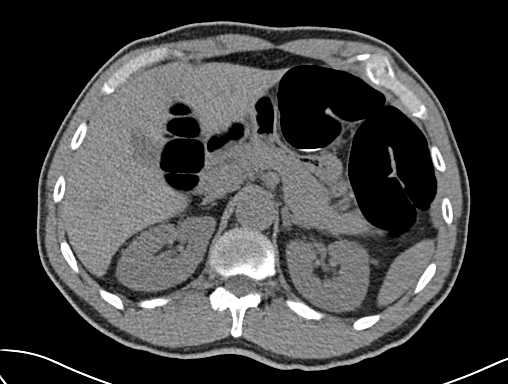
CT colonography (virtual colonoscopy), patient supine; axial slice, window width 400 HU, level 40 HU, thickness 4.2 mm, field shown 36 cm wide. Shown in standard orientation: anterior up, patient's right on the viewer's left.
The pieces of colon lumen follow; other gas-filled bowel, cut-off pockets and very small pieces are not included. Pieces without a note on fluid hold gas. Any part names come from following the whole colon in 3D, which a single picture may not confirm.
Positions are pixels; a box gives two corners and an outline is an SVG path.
Level: about 12 cm above the top of the iliac crests. The open lumen of the colon shows in 5 places.
1. Right colic (hepatic) flexure, on the patient's right: x1=163 y1=140 x2=201 y2=171; 2.2 cm wide.
2. Right colic (hepatic) flexure, on the patient's right: x1=170 y1=175 x2=194 y2=186; 0.8 cm wide.
3. Right colic (hepatic) flexure, on the patient's right: x1=173 y1=121 x2=194 y2=135; 0.9 cm wide.
4. Transverse colon, on the patient's left: outline M303 66L345 73L380 94L383 102L365 116L353 119L343 117L326 103L322 113L337 124L335 136L322 146H296L282 129L279 94L284 76Z; 3.4 cm wide.
5. Descending colon, on the patient's left: x1=349 y1=107 x2=434 y2=227; 3.0 cm wide.
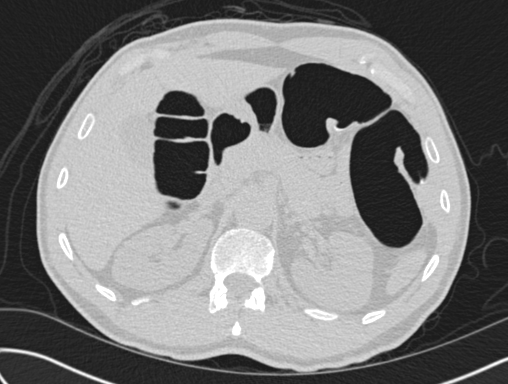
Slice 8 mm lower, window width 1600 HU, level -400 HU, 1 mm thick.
The open lumen of the colon shows in 5 places.
1. Right colic (hepatic) flexure, on the patient's right: x1=154 y1=117 x2=207 y2=138; 1.4 cm wide.
2. Right colic (hepatic) flexure, on the patient's right: x1=154 y1=140 x2=208 y2=198; 2.9 cm wide.
3. Right colic (hepatic) flexure, on the patient's right: x1=157 y1=91 x2=203 y2=115; 1.6 cm wide.
4. Transverse colon, on the patient's left: x1=282 y1=64 x2=390 y2=146; 3.9 cm wide.
5. Descending colon, on the patient's left: x1=350 y1=111 x2=426 y2=246; 3.9 cm wide.
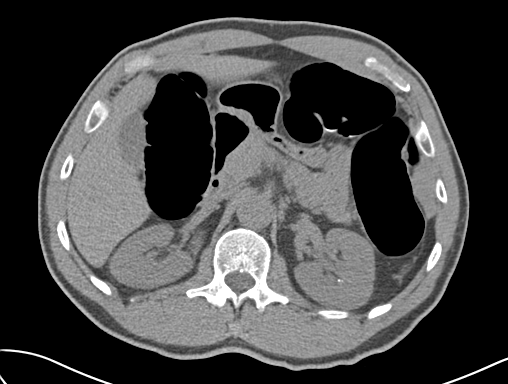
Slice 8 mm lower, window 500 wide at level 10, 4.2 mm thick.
The open lumen of the colon shows in 4 places.
1. Right colic (hepatic) flexure, on the patient's right: x1=146 y1=75 x2=211 y2=217; 4.3 cm wide.
2. Transverse colon near the right colic (hepatic) flexure, on the patient's right: x1=182 y1=75 x2=204 y2=94; 0.6 cm wide.
3. Transverse colon, on the patient's left: x1=284 y1=63 x2=393 y2=141; 3.3 cm wide.
4. Descending colon, on the patient's left: x1=352 y1=120 x2=423 y2=254; 3.9 cm wide.